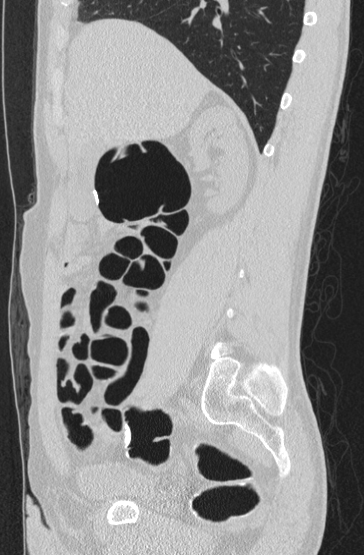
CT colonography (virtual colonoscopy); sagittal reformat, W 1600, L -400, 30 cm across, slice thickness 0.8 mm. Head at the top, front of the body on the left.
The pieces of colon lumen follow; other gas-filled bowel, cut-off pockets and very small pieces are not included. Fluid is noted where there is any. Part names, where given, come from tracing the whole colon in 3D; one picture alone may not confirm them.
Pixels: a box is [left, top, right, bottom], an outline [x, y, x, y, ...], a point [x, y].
Patient prone (lying on the front): fluid settles along the anterior wall.
The plane lies 5 cm right of the midline. Colon lumen: 7 pieces.
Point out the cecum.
[91, 337, 126, 364], 2.1 cm wide; [93, 366, 114, 378], 0.9 cm wide; [106, 306, 130, 328], 1.7 cm wide.
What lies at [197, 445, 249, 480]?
Rectosigmoid region, 2.3 cm wide.
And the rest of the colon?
Transverse colon running into the hepatic flexure, [95, 141, 190, 222], 5.1 cm wide, gas, with bright residue at its wall.
Sigmoid colon, [125, 408, 171, 464], 2.4 cm wide, 5% of it is fluid, contrast-tagged, about 840 HU, up to 6 mm deep, fluid at [125, 425, 131, 446].
Rectum near the sigmoid colon, [189, 486, 258, 520], 2.6 cm wide, gas, with bright residue at its wall.